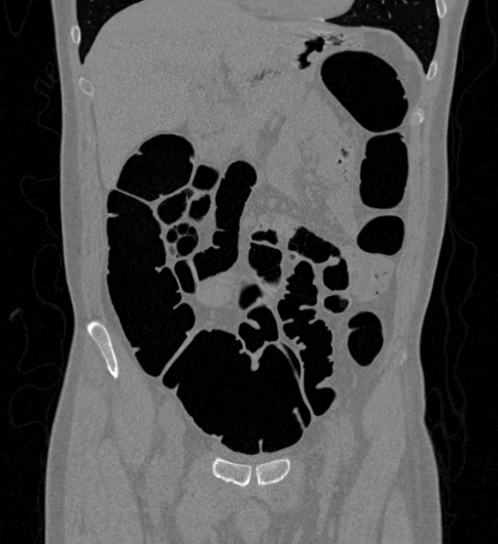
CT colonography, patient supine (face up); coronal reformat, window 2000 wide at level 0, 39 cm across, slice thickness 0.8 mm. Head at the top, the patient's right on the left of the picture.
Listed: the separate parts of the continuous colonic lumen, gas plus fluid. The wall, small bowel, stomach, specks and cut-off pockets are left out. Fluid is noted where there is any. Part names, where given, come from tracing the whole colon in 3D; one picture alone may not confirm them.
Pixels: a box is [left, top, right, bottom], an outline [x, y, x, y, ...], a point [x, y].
Colon lumen: 10 pieces.
| Part | Side | Place | Width |
| --- | --- | --- | --- |
| colonic loop | on the patient's right | outline [112, 191, 151, 210, 164, 250, 164, 263, 153, 268, 157, 273, 164, 267, 170, 270, 178, 288, 175, 292, 180, 294, 172, 308, 187, 304, 194, 317, 192, 326, 184, 332, 186, 336, 157, 375, 148, 373, 140, 364, 136, 352, 141, 348, 131, 345, 109, 291, 111, 247, 107, 223, 108, 218, 119, 215, 108, 211] | 4.6 cm |
| colonic loop | on the patient's right | [117, 134, 192, 200] | 3.9 cm |
| colonic loop | across the midline | outline [213, 330, 239, 340, 238, 352, 248, 355, 253, 372, 259, 368, 267, 346, 273, 345, 283, 353, 309, 412, 306, 426, 299, 408, 291, 410, 301, 429, 293, 444, 263, 451, 261, 437, 256, 453, 235, 451, 222, 443, 221, 433, 209, 433, 197, 424, 177, 394, 178, 382, 173, 387, 163, 382, 195, 336] | 5.9 cm |
| colonic loop | near the midline | outline [253, 285, 257, 287, 260, 294, 247, 306, 243, 307, 240, 304, 241, 294, 246, 288] | 1.1 cm |
| colonic loop | on the patient's left | outline [301, 261, 311, 266, 311, 284, 316, 288, 316, 301, 313, 304, 302, 303, 298, 309, 314, 310, 313, 318, 307, 323, 311, 325, 320, 320, 331, 335, 331, 352, 326, 357, 329, 363, 332, 362, 331, 373, 314, 387, 330, 388, 334, 394, 328, 407, 318, 415, 314, 413, 304, 386, 305, 363, 300, 351, 307, 345, 303, 341, 297, 343, 299, 335, 290, 338, 286, 334, 284, 325, 294, 319, 283, 320, 278, 309, 280, 300, 291, 292, 286, 288, 287, 279, 295, 274, 295, 267] | 2.0 cm |
| colonic loop | on the patient's left | [284, 345, 299, 374] | 0.5 cm |
| colonic loop | on the patient's left | [321, 51, 407, 131] | 4.7 cm |
| colonic loop | on the patient's left | [348, 312, 382, 365] | 2.4 cm |
| colonic loop | on the patient's left | [358, 216, 403, 254] | 2.8 cm |
| colonic loop | on the patient's left | [360, 133, 407, 207] | 3.5 cm |